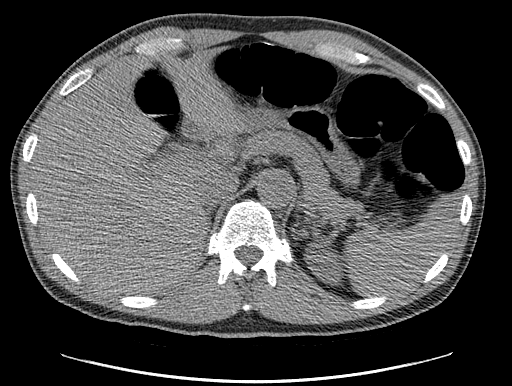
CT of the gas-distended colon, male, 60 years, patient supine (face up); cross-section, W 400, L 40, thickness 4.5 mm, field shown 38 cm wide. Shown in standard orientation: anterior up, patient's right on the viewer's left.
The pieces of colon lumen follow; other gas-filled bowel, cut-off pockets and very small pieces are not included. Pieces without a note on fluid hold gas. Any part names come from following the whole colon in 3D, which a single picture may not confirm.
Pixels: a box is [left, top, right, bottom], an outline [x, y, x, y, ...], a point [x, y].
Height: about 15 cm above the iliac crests. Colon lumen: 5 pieces.
| Part | Side | Place | Width | Content |
| --- | --- | --- | --- | --- |
| hepatic flexure | on the patient's right | [138, 77, 176, 112] | 2.3 cm | gas |
| transverse colon | near the midline | [220, 44, 334, 105] | 3.5 cm | gas |
| transverse colon | on the patient's left | [339, 76, 425, 139] | 3.1 cm | gas |
| transverse colon | on the patient's left | [357, 140, 374, 152] | 0.9 cm | gas |
| descending colon near the left colic (splenic) flexure | on the patient's left | [404, 115, 463, 187] | 3.4 cm | gas-filled; some tagged residue lies along the wall |